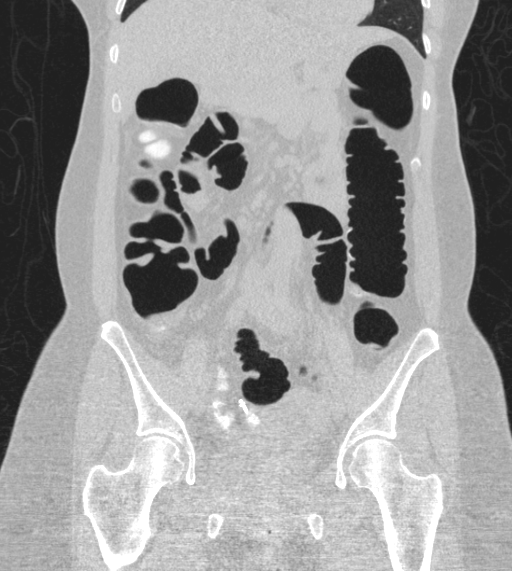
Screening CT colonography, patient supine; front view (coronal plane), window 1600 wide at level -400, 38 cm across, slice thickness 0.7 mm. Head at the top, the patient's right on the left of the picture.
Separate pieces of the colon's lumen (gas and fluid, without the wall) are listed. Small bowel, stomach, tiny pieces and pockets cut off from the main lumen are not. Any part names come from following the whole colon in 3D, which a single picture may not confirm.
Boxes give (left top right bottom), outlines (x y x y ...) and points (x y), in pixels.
10 separate pieces of colon lumen.
1. Ascending colon near the cecum, on the patient's right: (124 241 196 316); 3.7 cm wide; gas only.
2. Ascending colon, on the patient's right: (131 214 182 241); 1.9 cm wide; gas-filled, no fluid.
3. Ascending colon, on the patient's right: (132 180 157 202); 1.4 cm wide; gas only.
4. Right colic (hepatic) flexure, on the patient's right: (137 79 196 123); 3.1 cm wide; filled with gas.
5. Right colic (hepatic) flexure, on the patient's right: (140 133 155 141); 0.6 cm wide; fluid-filled, almost no gas, tagged (340 HU).
6. Transverse colon running into the right colic (hepatic) flexure, on the patient's right: (145 140 168 158); 1.3 cm wide; fluid-filled, almost no gas, contrast-tagged, about 350 HU.
7. Sigmoid colon, near the midline: outline (244 329 251 331 260 351 266 353 269 359 279 360 285 367 287 372 285 379 289 386 274 401 259 403 245 397 244 382 248 379 258 379 261 373 255 367 243 369 245 363 241 359 243 353 236 348 239 340 243 338 239 336 239 332); 2.1 cm wide; gas only.
8. Transverse colon, on the patient's left: (346 128 406 296); 3.7 cm wide; no fluid.
9. Descending colon running into the left colic (splenic) flexure, on the patient's left: (347 45 411 127); 3.6 cm wide; gas-filled, no fluid.
10. Sigmoid-descending junction, on the patient's left: (355 308 396 345); 2.5 cm wide; gas only.